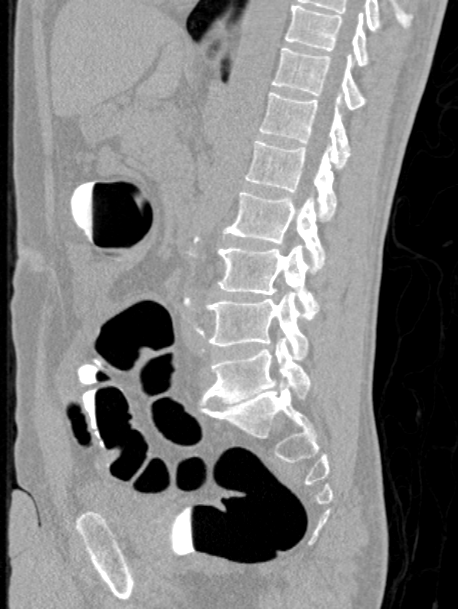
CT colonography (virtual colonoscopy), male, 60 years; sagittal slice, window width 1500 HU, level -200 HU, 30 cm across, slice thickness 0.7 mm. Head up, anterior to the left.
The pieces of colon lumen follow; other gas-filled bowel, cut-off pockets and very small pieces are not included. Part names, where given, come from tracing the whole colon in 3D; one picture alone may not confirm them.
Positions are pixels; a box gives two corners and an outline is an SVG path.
Position: prone (lying on the front), as the fluid layers on the front side.
The plane lies in the midline. 7 separate pieces of colon lumen.
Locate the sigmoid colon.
x1=79 y1=369 x2=108 y2=382, 0.9 cm wide, fluid fills about 75%, contrast-tagged, about 980 HU, up to 13 mm deep, fluid at x1=79 y1=369 x2=98 y2=382; outline M95 387L97 390L107 387L119 390L127 404L126 412L131 416L127 421L130 429L138 431L146 443L145 456L129 479H120L110 470L111 465L121 456L122 448L114 445L108 449L92 426L83 396Z, 2.5 cm wide, fluid fills about 10%, contrast-tagged, about 910 HU, fluid at x1=83 y1=387 x2=100 y2=435; outline M143 301L156 302L167 311L173 341L156 350L141 345L131 367L121 370L97 351L96 342L108 320Z, 2.9 cm wide, gas only; x1=141 y1=354 x2=173 y2=394, 1.8 cm wide, filled with gas; sigmoid colon near the rectum, x1=152 y1=398 x2=200 y2=444, 2.0 cm wide, gas only.
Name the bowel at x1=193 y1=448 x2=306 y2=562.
Rectum, 4.2 cm wide, gas, with bright residue at its wall.
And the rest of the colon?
Transverse colon, x1=71 y1=182 x2=151 y2=247, 3.9 cm wide, about 25% fluid, tagged (840 HU), up to 16 mm deep, fluid at x1=71 y1=182 x2=95 y2=240.